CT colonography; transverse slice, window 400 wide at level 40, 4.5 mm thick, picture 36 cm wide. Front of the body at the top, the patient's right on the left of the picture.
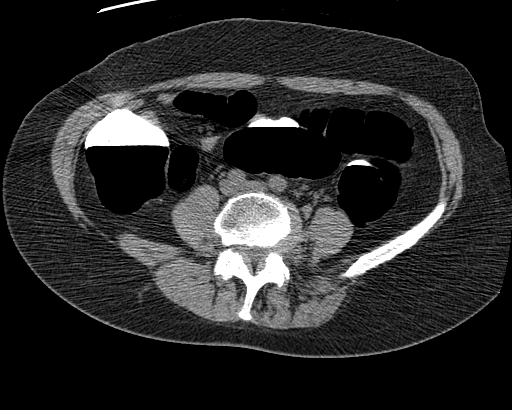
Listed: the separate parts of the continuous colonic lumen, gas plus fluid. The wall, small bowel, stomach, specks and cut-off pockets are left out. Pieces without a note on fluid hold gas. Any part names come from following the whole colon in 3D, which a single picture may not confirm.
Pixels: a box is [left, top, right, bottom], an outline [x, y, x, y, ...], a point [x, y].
Patient prone (lying on the front): fluid settles along the front wall.
The slice lies at the iliac crests. The open lumen of the colon shows in 5 places.
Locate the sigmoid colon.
Near the midline, [225, 118, 338, 177], 3.6 cm wide, about 10% fluid, contrast-tagged, about 1040 HU, up to 8 mm deep, fluid at [250, 118, 298, 128].
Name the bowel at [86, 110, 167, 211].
Cecum near the ascending colon, 5.3 cm wide, about 35% fluid, tagged bright, near 730 HU, up to 29 mm deep, fluid at [86, 110, 166, 150].
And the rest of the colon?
Transverse colon, on the patient's left, [309, 112, 325, 125], 0.8 cm wide.
Transverse colon, on the patient's left, [328, 110, 411, 156], 2.7 cm wide.
Descending colon near the sigmoid colon, on the patient's left, [339, 166, 396, 223], 3.0 cm wide, gas-filled; some tagged residue lies along the wall.